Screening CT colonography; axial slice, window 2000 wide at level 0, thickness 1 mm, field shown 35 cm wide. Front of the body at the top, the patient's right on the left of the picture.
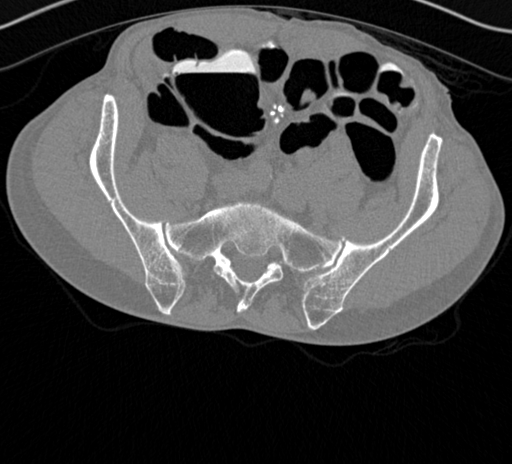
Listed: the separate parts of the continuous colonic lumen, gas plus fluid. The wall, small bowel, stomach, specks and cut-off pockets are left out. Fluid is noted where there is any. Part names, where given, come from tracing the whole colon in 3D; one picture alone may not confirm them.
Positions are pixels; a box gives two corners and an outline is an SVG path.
Patient prone (lying on the front): fluid settles along the front wall.
Height: about 5 cm below the iliac crests. The open lumen of the colon shows in 3 places.
1. Cecum, on the patient's right: outline M161 84L168 89L182 108L187 118V124H164L155 121L150 116L148 97L153 93L160 98L161 93L158 90V86Z; 1.9 cm wide.
2. Cecum, near the midline: x1=173 y1=50 x2=263 y2=135; 4.6 cm wide; about 25% fluid, tagged bright, near 770 HU, up to 18 mm deep, fluid at x1=173 y1=50 x2=254 y2=76.
3. Sigmoid colon, on the patient's left: outline M385 64H394L402 71L398 83L400 88L412 89L413 96L407 105H402L397 100L391 102L386 93L378 90V83L381 75L380 70Z; 1.5 cm wide; 15% of it is fluid, tagged (810 HU), up to 8 mm deep, fluid at x1=380 y1=64 x2=402 y2=74.